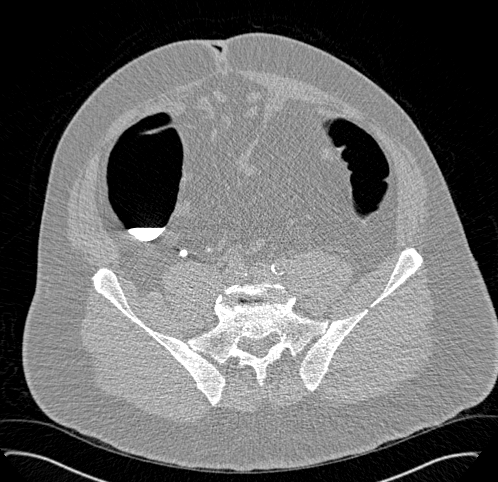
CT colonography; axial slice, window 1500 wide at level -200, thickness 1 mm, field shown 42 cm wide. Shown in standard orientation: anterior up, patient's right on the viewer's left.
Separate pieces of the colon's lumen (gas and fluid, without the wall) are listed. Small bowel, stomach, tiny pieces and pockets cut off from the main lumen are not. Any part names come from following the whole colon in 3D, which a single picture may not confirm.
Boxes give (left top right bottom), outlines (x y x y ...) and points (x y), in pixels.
Position: supine (face up), as the fluid layers on the back side.
Level: about 4 cm below the top of the iliac crests. 2 separate pieces of colon lumen.
| Part | Side | Place | Width | Content |
| --- | --- | --- | --- | --- |
| cecum | on the patient's right | (107 113 182 240) | 6.1 cm | about 5% fluid, contrast-tagged, about 3070 HU, up to 12 mm deep, fluid at (129 226 163 240) |
| sigmoid colon | on the patient's left | outline (338 119 348 121 368 134 387 163 388 173 381 180 386 183 385 191 376 204 377 207 365 214 357 211 360 207 356 207 358 204 350 180 353 171 342 157 347 146 336 146 329 135 331 124) | 2.9 cm | filled with gas |